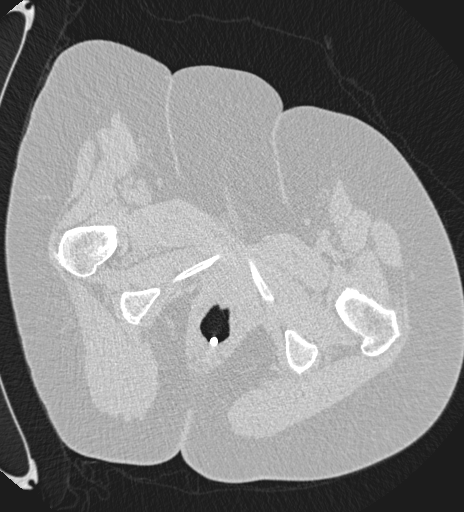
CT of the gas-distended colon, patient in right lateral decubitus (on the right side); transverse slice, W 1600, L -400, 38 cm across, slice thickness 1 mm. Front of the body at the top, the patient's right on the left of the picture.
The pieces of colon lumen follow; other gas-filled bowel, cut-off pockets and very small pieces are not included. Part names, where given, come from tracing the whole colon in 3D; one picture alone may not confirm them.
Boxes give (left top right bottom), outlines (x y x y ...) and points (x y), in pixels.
Level: about 17 cm below the iliac crests. One piece of colon lumen.
Rectum at (201 306 228 342): 1.9 cm wide, gas-filled; some tagged residue lies along the wall.